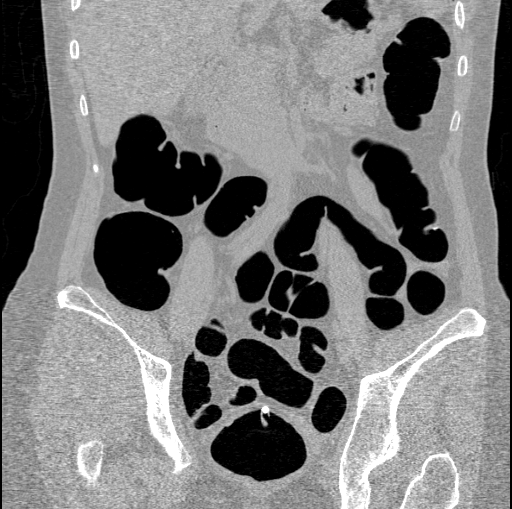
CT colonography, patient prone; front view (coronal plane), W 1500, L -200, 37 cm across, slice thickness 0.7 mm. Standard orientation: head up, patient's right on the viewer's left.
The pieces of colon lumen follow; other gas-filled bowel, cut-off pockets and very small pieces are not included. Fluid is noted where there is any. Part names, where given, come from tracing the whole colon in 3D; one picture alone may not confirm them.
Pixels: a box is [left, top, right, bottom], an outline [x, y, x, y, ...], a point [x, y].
8 separate pieces of colon lumen.
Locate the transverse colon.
Transverse colon running into the right colic (hepatic) flexure, on the patient's right, outline [138, 116, 153, 117, 159, 123, 165, 138, 156, 148, 160, 152, 171, 142, 177, 169, 181, 168, 183, 152, 196, 154, 203, 167, 205, 156, 211, 155, 220, 167, 214, 191, 201, 203, 197, 203, 194, 194, 192, 208, 183, 214, 163, 214, 149, 208, 144, 197, 128, 200, 115, 191, 116, 143, 123, 124], 3.9 cm wide; on the patient's left, outline [360, 141, 394, 148, 405, 156, 411, 168, 409, 172, 415, 174, 425, 188, 427, 204, 420, 209, 429, 209, 434, 215, 422, 233, 428, 235, 431, 229, 440, 229, 445, 237, 447, 248, 441, 260, 422, 260, 399, 241, 403, 227, 397, 228, 390, 209, 381, 202, 374, 181, 363, 168, 368, 151, 359, 155, 354, 152], 3.0 cm wide; left colic (splenic) flexure running into the transverse colon, on the patient's left, [383, 17, 449, 129], 3.6 cm wide.
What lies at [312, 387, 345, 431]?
Sigmoid colon, 1.9 cm wide.
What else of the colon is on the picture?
Ascending colon near the cecum, on the patient's right, [94, 212, 181, 310], 5.0 cm wide.
Rectum, near the midline, [211, 410, 305, 480], 3.9 cm wide, gas, with bright residue at its wall.
Sigmoid colon, near the midline, outline [242, 339, 254, 340, 270, 347, 291, 369, 311, 380, 311, 389, 303, 404, 286, 404, 264, 393, 259, 379, 241, 377, 232, 372, 228, 354, 231, 347], 2.8 cm wide.
Junction of the sigmoid and descending colon, on the patient's left, [407, 271, 443, 314], 2.6 cm wide.